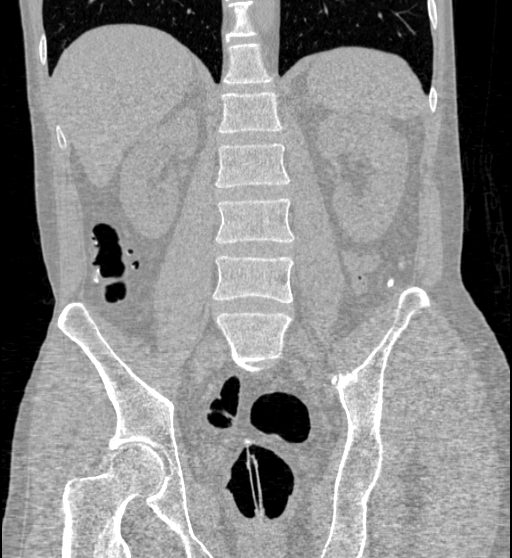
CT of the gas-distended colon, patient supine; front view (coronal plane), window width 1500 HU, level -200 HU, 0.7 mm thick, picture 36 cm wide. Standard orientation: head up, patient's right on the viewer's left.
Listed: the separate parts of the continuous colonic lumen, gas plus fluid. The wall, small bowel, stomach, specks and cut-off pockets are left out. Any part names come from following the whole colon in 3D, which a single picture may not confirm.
In pixels: boxes by their left, top, right and bottom edges, outlines as x,y pairs in turn, points as (x, y).
5 separate pieces of colon lumen.
1. Ascending colon, on the patient's right: (l=93, t=224, r=123, b=276); 1.6 cm wide; filled with gas.
2. Cecum-ascending junction, on the patient's right: (l=106, t=282, r=124, b=301); 1.0 cm wide; gas only.
3. Rectum, near the midline: outline (244,449,244,464,248,471,248,481,254,507,254,514,250,517,242,513,237,505,233,493,227,488,227,485,232,478,232,467); 1.5 cm wide; no fluid.
4. Rectum, near the midline: outline (252,445,271,451,285,463,292,475,292,486,288,487,291,492,287,495,285,505,277,516,269,517,266,514,258,459,249,449); 2.2 cm wide; filled with gas.
5. Rectosigmoid region, near the midline: (l=251, t=393, r=309, b=442); 2.8 cm wide; gas only.